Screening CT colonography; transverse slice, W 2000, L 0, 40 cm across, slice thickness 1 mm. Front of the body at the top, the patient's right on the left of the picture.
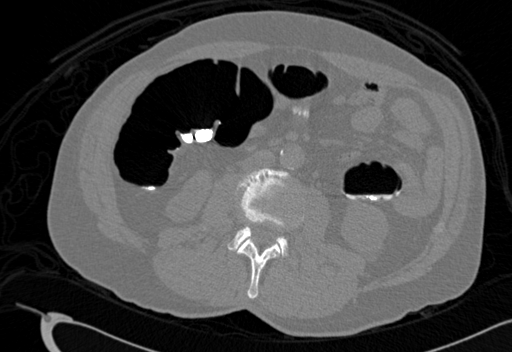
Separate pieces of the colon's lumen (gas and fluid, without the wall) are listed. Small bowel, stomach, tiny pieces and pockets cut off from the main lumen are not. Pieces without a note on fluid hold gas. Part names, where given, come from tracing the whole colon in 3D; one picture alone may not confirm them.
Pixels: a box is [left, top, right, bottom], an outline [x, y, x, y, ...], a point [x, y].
The fluid lies against the posterior wall of the bowel, so the patient is supine (lying on the back).
The slice lies about 3 cm above the iliac crests. The open lumen of the colon shows in 3 places.
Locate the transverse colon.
On the patient's left, [269, 65, 326, 97], 2.4 cm wide.
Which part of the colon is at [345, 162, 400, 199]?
Descending colon, 2.7 cm wide, about 15% fluid, contrast-tagged, about 460 HU, fluid at [346, 189, 399, 199].
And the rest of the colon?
Ascending colon near the cecum, on the patient's right, outline [206, 59, 215, 65, 226, 61, 236, 66, 234, 91, 238, 97, 241, 69, 251, 71, 270, 92, 269, 113, 252, 123, 245, 138, 233, 146, 222, 145, 214, 138, 222, 123, 218, 118, 210, 127, 210, 139, 205, 141, 186, 142, 176, 129, 174, 134, 180, 143, 166, 150, 172, 159, 162, 184, 146, 189, 124, 179, 114, 150, 136, 99, 156, 78], 5.1 cm wide, about 5% fluid, tagged (3030 HU), up to 12 mm deep, fluid at [181, 128, 211, 142] and [140, 185, 157, 189].